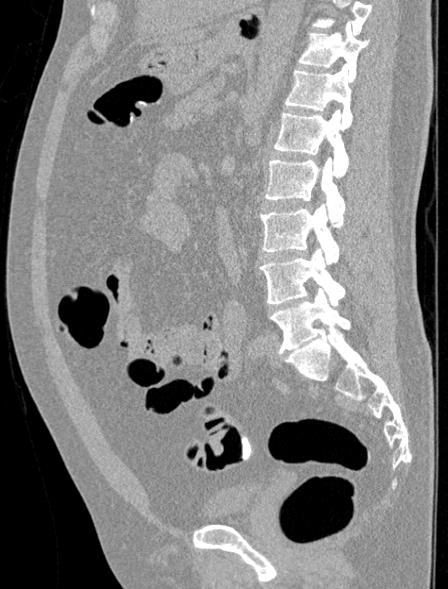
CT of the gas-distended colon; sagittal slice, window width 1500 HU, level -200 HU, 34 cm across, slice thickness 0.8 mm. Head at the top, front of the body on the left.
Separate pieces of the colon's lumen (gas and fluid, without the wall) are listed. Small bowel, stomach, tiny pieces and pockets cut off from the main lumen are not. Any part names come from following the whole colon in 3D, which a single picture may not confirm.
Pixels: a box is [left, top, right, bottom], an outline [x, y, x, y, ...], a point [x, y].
Position: supine, as the fluid layers on the posterior side.
The plane lies 2 cm left of the midline. The open lumen of the colon shows in 6 places.
Transverse colon at [59, 287, 108, 347]: 2.9 cm wide, gas-filled, no fluid. Transverse colon near the splenic flexure at [88, 112, 103, 122]: 0.5 cm wide, gas only. Splenic flexure running into the transverse colon at outline [144, 75, 153, 77, 160, 82, 160, 95, 155, 101, 136, 100, 133, 105, 140, 114, 136, 115, 130, 111, 128, 122, 124, 126, 109, 120, 94, 107, 95, 102, 106, 92, 123, 82]: 2.3 cm wide, gas, with bright residue at its wall. Sigmoid colon at outline [230, 427, 235, 428, 237, 433, 242, 433, 248, 441, 250, 447, 248, 457, 227, 463, 222, 468, 208, 468, 205, 445, 208, 445, 215, 457, 220, 456, 224, 452, 224, 445, 221, 440]: 1.9 cm wide, fluid fills about 20%, tagged bright, near 880 HU, up to 10 mm deep, fluid at [238, 433, 250, 459]. Upper rectum or lowest sigmoid colon at [269, 419, 369, 469]: 3.0 cm wide, a trace of fluid. Rectum at [280, 477, 352, 542]: 4.3 cm wide, gas-filled, no fluid.